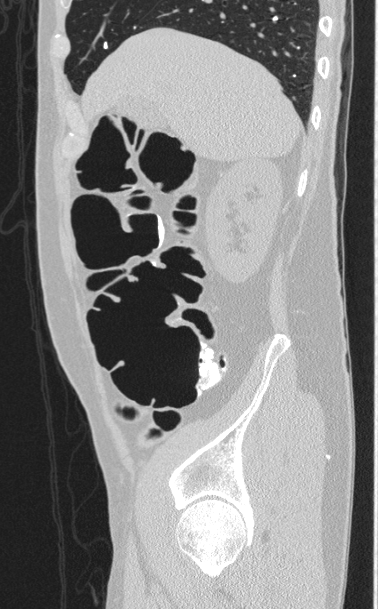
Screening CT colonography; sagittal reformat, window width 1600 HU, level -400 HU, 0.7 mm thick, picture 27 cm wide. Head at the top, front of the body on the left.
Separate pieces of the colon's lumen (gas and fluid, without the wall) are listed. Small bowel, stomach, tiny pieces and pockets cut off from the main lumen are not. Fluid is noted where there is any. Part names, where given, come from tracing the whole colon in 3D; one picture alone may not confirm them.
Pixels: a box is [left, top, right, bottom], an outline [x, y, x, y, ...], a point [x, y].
Patient supine: fluid settles along the back wall.
The plane lies 8 cm right of the midline. Colon lumen: 6 pieces.
Transverse colon at [71, 195, 163, 268]: 3.5 cm wide, 5% of it is fluid, tagged bright, near 1400 HU, up to 6 mm deep, fluid at [156, 216, 163, 244]. Transverse colon at outline [103, 116, 120, 133, 129, 154, 124, 168, 131, 169, 136, 178, 133, 183, 122, 183, 119, 187, 127, 188, 121, 190, 104, 191, 100, 187, 83, 187, 78, 178, 82, 171, 76, 168, 76, 164, 89, 148, 93, 132]: 3.1 cm wide. Cecum at outline [175, 246, 189, 248, 188, 254, 199, 262, 204, 275, 180, 273, 199, 284, 201, 291, 193, 302, 172, 292, 176, 307, 163, 322, 171, 328, 188, 327, 198, 342, 212, 350, 211, 360, 223, 370, 221, 378, 202, 388, 192, 402, 179, 407, 155, 407, 153, 396, 149, 404, 140, 404, 118, 388, 111, 373, 125, 364, 123, 359, 110, 369, 100, 364, 87, 315, 91, 309, 101, 310, 94, 306, 101, 294, 120, 302, 120, 296, 106, 289, 125, 277, 130, 283, 137, 282, 138, 276, 131, 273, 141, 263, 148, 261, 155, 268, 166, 268, 161, 254]: 5.2 cm wide, about 5% fluid, tagged (770 HU), up to 21 mm deep, fluid at [194, 342, 223, 394]. Transverse colon near the right colic (hepatic) flexure at [122, 117, 135, 143]: 0.7 cm wide. Transverse colon at [130, 196, 149, 208]: 0.8 cm wide. Right colic (hepatic) flexure at [139, 132, 194, 191]: 3.0 cm wide.